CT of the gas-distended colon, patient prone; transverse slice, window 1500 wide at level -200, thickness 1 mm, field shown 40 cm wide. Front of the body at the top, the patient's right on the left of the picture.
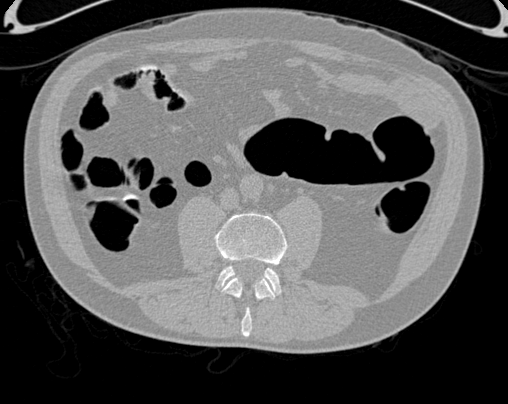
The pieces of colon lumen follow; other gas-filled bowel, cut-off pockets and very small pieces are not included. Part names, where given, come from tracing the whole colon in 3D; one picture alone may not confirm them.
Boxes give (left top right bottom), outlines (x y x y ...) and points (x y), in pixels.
Height: about 5 cm above the iliac crests. Colon lumen: 3 pieces.
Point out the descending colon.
On the patient's left, (381 182 429 232), 2.8 cm wide, gas only.
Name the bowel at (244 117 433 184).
Sigmoid colon, 4.3 cm wide, gas only.
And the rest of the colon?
Ascending colon, on the patient's right, outline (129 194 136 196 137 208 132 207 125 200 115 199 111 203 136 218 137 221 132 225 125 239 128 242 127 246 121 250 109 249 100 242 90 225 97 203 106 202 111 197 120 198), 2.9 cm wide, about 5% fluid, contrast-tagged, about 340 HU, fluid at (107 194 136 202).